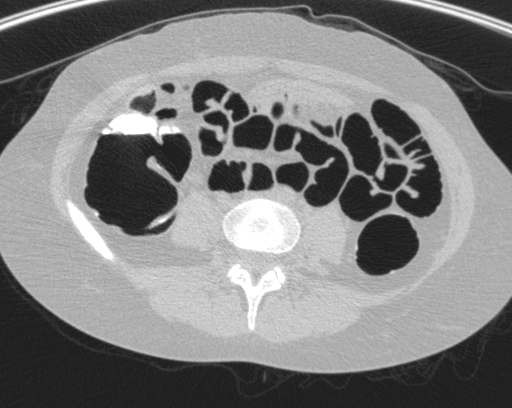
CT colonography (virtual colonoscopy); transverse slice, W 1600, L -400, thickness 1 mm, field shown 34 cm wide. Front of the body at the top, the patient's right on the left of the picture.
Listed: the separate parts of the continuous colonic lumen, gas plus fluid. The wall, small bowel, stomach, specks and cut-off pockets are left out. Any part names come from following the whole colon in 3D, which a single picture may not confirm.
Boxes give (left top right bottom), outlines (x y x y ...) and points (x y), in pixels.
Position: prone (lying on the front), as the fluid layers on the front side.
Level: at the top of the iliac crests. 2 separate pieces of colon lumen.
1. Cecum near the ascending colon, on the patient's right: (85 115 190 234); 4.3 cm wide; fluid fills about 10%, tagged (2430 HU), up to 14 mm deep, fluid at (103 115 155 136) and (162 126 181 135).
2. Descending colon near the sigmoid colon, on the patient's left: (357 215 417 274); 3.5 cm wide; no fluid.